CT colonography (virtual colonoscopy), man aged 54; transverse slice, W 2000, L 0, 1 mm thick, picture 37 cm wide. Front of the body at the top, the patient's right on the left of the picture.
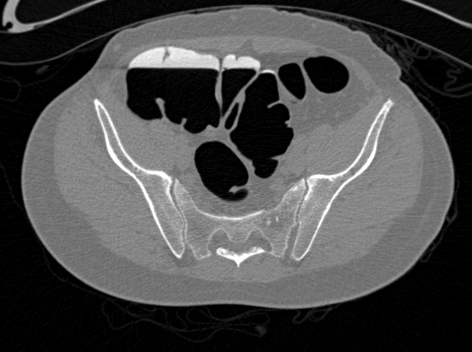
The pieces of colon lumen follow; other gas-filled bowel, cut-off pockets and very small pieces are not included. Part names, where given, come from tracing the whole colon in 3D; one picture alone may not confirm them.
Pixels: a box is [left, top, right, bottom], an outline [x, y, x, y, ...], a point [x, y].
The fluid lies against the anterior wall of the bowel, so the patient is prone (lying on the front).
The slice lies about 7 cm below the top of the iliac crests. 5 separate pieces of colon lumen.
Loop of colon, on the patient's right, at [127, 47, 257, 132]: 4.6 cm wide, fluid fills about 30%, contrast-tagged, about 740 HU, up to 20 mm deep, fluid at [129, 47, 257, 72]. Loop of colon, near the midline, at [195, 142, 247, 199]: 3.2 cm wide, gas-filled, no fluid. Loop of colon, near the midline, at outline [260, 65, 263, 69, 272, 70, 276, 82, 278, 99, 266, 107, 269, 109, 282, 104, 288, 112, 288, 119, 283, 122, 292, 130, 285, 150, 269, 158, 277, 162, 266, 177, 255, 173, 253, 160, 241, 152, 230, 136, 238, 125, 245, 92, 260, 75]: 3.9 cm wide, under 5% fluid, contrast-tagged, about 350 HU, up to 8 mm deep, fluid at [260, 65, 272, 74]. Loop of colon, on the patient's left, at [278, 63, 304, 98]: 1.6 cm wide, filled with gas. Loop of colon, on the patient's left, at [304, 57, 348, 92]: 2.6 cm wide, gas only.
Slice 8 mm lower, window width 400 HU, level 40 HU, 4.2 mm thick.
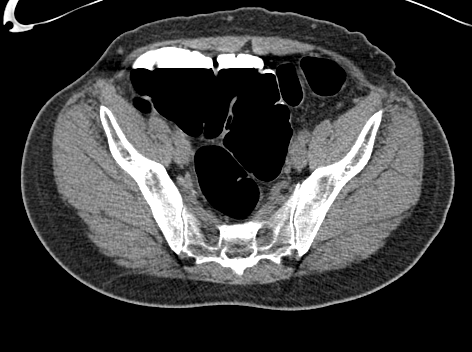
The open lumen of the colon shows in 4 places.
Loop of colon, across the midline, at outline [164, 48, 196, 52, 213, 60, 220, 55, 252, 56, 272, 71, 278, 95, 272, 106, 287, 109, 290, 129, 283, 160, 274, 177, 259, 178, 224, 142, 232, 130, 239, 93, 229, 99, 221, 129, 211, 136, 204, 120, 200, 122, 199, 133, 187, 133, 176, 121, 177, 111, 168, 117, 157, 109, 152, 95, 139, 92, 133, 77, 136, 60]: 5.0 cm wide, 20% of it is fluid, tagged bright, near 720 HU, up to 21 mm deep, fluid at [134, 48, 272, 74]. Loop of colon, near the midline, at [196, 148, 257, 214]: 3.0 cm wide, gas-filled, no fluid. Loop of colon, on the patient's left, at outline [284, 65, 288, 65, 291, 67, 299, 86, 301, 95, 299, 101, 296, 104, 291, 104, 286, 100, 281, 90, 280, 79, 277, 70, 280, 66]: 1.4 cm wide, gas-filled, no fluid. Loop of colon, on the patient's left, at [301, 58, 343, 94]: 2.5 cm wide, filled with gas.
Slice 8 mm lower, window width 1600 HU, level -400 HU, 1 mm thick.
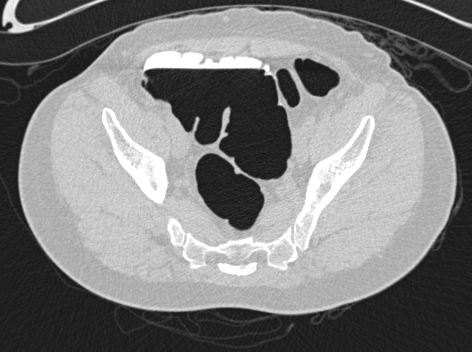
Colon lumen: 4 pieces.
Loop of colon, across the midline, at outline [162, 52, 195, 53, 212, 61, 242, 57, 266, 66, 263, 75, 274, 81, 276, 105, 284, 109, 290, 138, 286, 167, 279, 176, 253, 176, 241, 169, 233, 155, 220, 148, 221, 140, 228, 135, 225, 131, 230, 121, 229, 105, 221, 113, 216, 139, 201, 143, 195, 136, 199, 116, 194, 117, 188, 131, 172, 111, 172, 105, 152, 95, 146, 88, 149, 77, 144, 66, 151, 56]: 4.8 cm wide, 15% of it is fluid, tagged bright, near 750 HU, up to 16 mm deep, fluid at [144, 52, 266, 71]. Loop of colon, near the midline, at outline [207, 154, 225, 160, 236, 175, 243, 175, 259, 187, 263, 202, 254, 221, 247, 228, 237, 228, 228, 218, 215, 213, 199, 192, 196, 169, 199, 160]: 3.6 cm wide, gas only. Loop of colon, on the patient's left, at outline [281, 69, 287, 71, 291, 80, 294, 83, 298, 94, 298, 102, 293, 106, 291, 106, 288, 103, 279, 85, 277, 72]: 1.1 cm wide, gas only. Loop of colon, on the patient's left, at [295, 59, 338, 95]: 2.3 cm wide, gas only.